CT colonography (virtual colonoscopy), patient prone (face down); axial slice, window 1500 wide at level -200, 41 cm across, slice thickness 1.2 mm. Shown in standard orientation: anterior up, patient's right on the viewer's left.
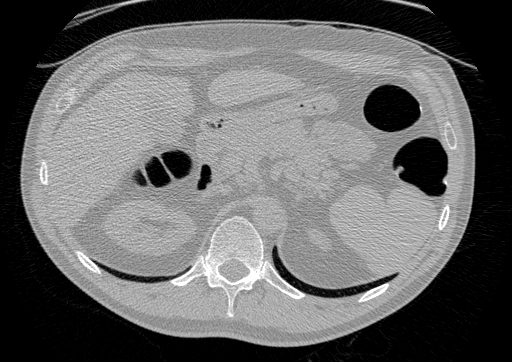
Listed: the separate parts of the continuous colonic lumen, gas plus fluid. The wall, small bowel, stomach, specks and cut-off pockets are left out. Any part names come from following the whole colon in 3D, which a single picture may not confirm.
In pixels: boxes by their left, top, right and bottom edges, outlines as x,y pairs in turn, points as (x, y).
The slice lies about 16 cm above the top of the iliac crests. Colon lumen: 4 pieces.
1. Hepatic flexure, on the patient's right: outline (154,157,157,158,169,178,167,182,163,183,165,184,159,186,156,186,151,182,147,173,148,172,146,170,146,167,147,168,150,165,147,164,152,164,153,160,155,159,153,158); 1.4 cm wide; gas only.
2. Hepatic flexure, on the patient's right: (l=162, t=151, r=190, b=177); 1.7 cm wide; filled with gas.
3. Transverse colon near the splenic flexure, on the patient's left: (l=364, t=85, r=419, b=131); 3.6 cm wide; gas only.
4. Descending colon near the splenic flexure, on the patient's left: (l=394, t=138, r=446, b=195); 3.5 cm wide; gas-filled, no fluid.